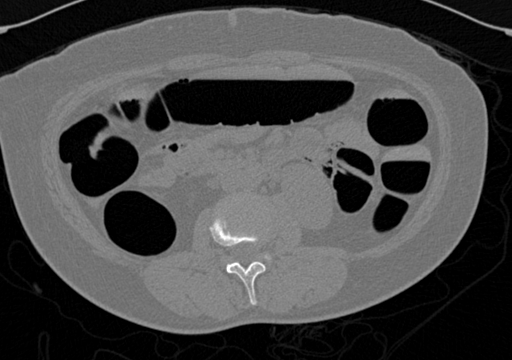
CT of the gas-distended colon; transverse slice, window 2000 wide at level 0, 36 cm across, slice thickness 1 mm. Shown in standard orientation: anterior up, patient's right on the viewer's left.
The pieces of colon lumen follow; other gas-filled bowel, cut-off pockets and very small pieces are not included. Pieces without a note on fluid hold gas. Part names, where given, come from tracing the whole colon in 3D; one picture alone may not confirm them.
Positions are pixels; a box gives two corners and an outline is an SVG path.
Position: prone (lying on the front), as the fluid layers on the anterior side.
The slice lies about 7 cm above the iliac crests. Colon lumen: 8 pieces.
1. Transverse colon, on the patient's right: outline M96 114L106 120V125L87 145L89 156L96 160L98 152L104 149L103 143L114 137L134 148L137 163L121 183L101 194L88 195L75 186L72 163L63 161L60 156V138L73 125Z; 2.6 cm wide.
2. Ascending colon, on the patient's right: x1=104 y1=191 x2=175 y2=255; 4.0 cm wide.
3. Transverse colon, on the patient's right: outline M141 88L144 90V92L137 101L138 113L132 119H129L126 116L121 104L116 102V99L125 93Z; 1.3 cm wide; about 50% fluid, not tagged, about 80 HU, up to 11 mm deep, fluid at x1=116 y1=88 x2=144 y2=103.
4. Transverse colon, on the patient's right: outline M157 94L168 119L167 125L159 130L150 128L146 122V115L149 105L154 100Z; 1.5 cm wide.
5. Transverse colon, across the midline: x1=161 y1=64 x2=353 y2=125; 4.2 cm wide; 25% of it is fluid, not tagged, about 50 HU, up to 13 mm deep, fluid at x1=194 y1=64 x2=353 y2=81.
6. Transverse colon, on the patient's left: x1=368 y1=90 x2=427 y2=145; 3.7 cm wide; 10% of it is fluid, untagged (70 HU), up to 7 mm deep, fluid at x1=374 y1=90 x2=412 y2=99.
7. Descending colon, on the patient's left: x1=373 y1=195 x2=407 y2=230; 1.8 cm wide.
8. Descending colon, on the patient's left: x1=381 y1=148 x2=430 y2=192; 2.5 cm wide; about 20% fluid, not tagged, about 90 HU, up to 11 mm deep, fluid at x1=409 y1=148 x2=430 y2=162 and x1=387 y1=154 x2=407 y2=161.